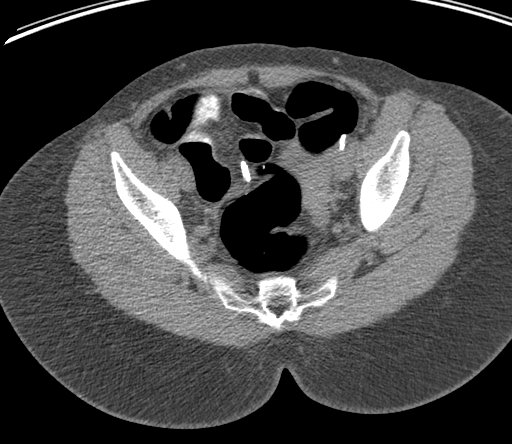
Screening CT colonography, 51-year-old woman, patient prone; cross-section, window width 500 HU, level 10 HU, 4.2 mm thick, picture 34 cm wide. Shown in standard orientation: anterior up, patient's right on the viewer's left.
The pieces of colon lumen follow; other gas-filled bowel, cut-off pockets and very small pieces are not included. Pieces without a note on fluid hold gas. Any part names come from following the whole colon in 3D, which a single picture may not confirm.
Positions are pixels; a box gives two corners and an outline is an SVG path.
Height: about 8 cm below the iliac crests. 2 separate pieces of colon lumen.
| Part | Side | Place | Width |
| --- | --- | --- | --- |
| rectum near the sigmoid colon | near the midline | outline M268 167H274L292 180L298 208L289 221L273 224L266 233L270 237L284 233L301 245L299 254L287 264L257 269L234 255L223 238L222 222L229 207L279 175V171L267 170Z | 2.9 cm |
| sigmoid colon | on the patient's left | outline M311 83L344 93L355 105L352 127L339 132L334 140L322 147L307 144L300 131L305 125L329 117L336 108L328 105L301 116H295L288 110L295 90L303 84Z | 1.9 cm |